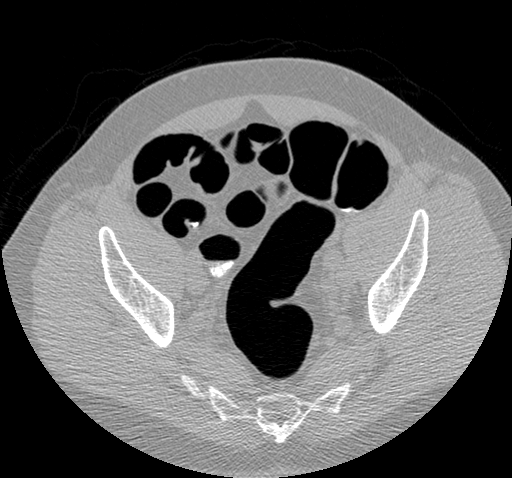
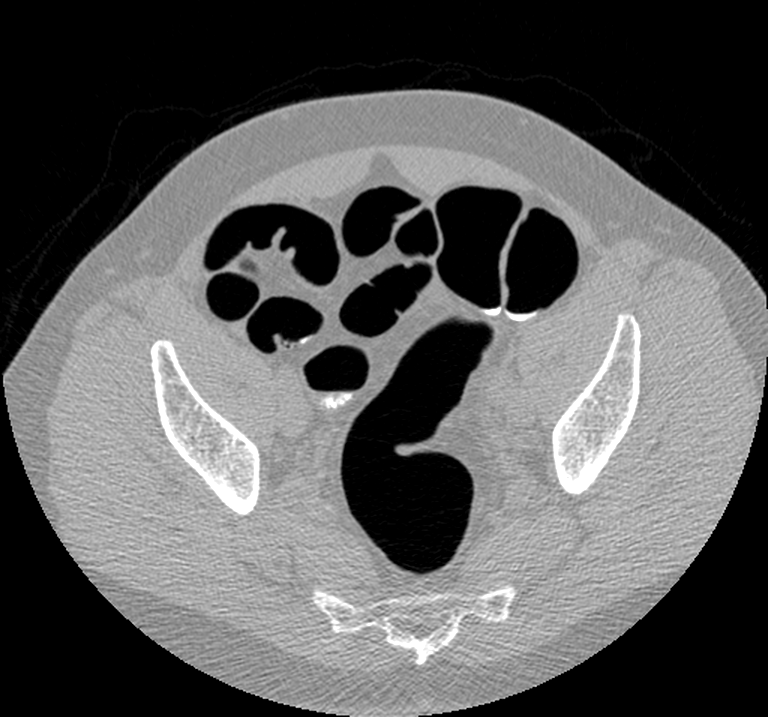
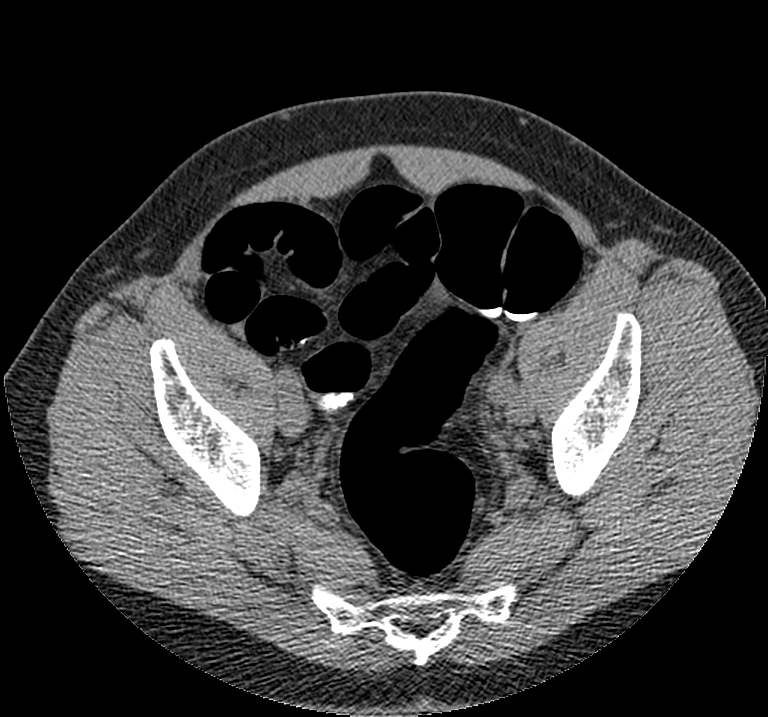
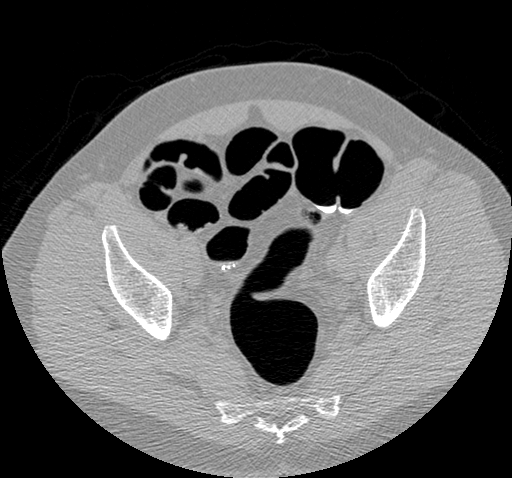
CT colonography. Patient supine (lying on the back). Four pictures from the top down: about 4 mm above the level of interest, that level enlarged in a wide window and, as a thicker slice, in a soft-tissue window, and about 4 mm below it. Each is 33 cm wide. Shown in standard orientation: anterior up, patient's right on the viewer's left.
Height: about 10 cm below the top of the iliac crests.
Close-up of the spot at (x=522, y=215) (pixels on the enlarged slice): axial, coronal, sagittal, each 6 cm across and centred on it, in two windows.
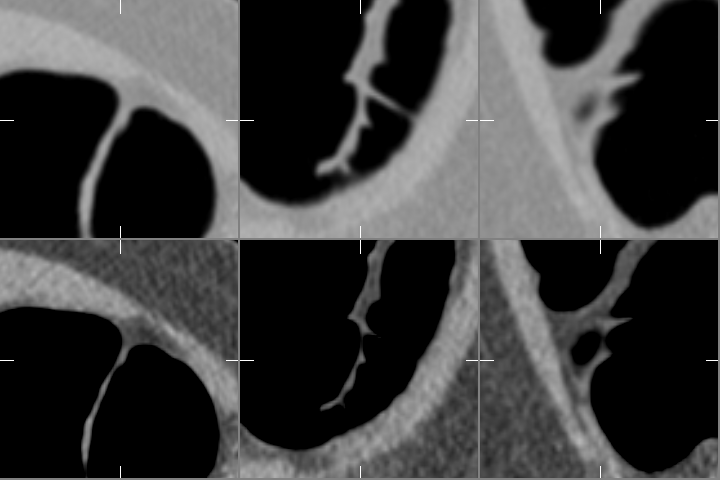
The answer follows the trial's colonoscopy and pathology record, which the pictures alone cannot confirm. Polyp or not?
No polyp was recorded on CT colonography or optical colonoscopy, so a look-alike is likely.